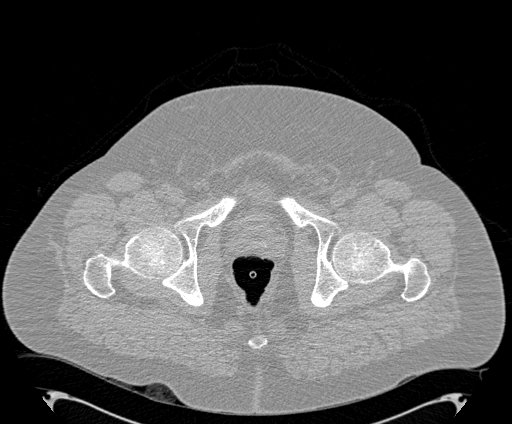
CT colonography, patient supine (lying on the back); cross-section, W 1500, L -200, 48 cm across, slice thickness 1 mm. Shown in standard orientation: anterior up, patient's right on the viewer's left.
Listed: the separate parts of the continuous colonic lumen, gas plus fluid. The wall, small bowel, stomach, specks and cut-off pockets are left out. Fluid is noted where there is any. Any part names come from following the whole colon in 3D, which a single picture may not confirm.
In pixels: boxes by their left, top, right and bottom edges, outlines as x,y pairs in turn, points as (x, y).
The slice lies about 17 cm below the top of the iliac crests. The open lumen of the colon shows in one place.
1. Rectum, near the midline: outline (243,257,243,259,249,257,250,259,258,258,263,261,265,259,273,264,269,270,267,283,263,287,263,291,255,304,251,304,247,299,246,291,237,283,235,277,233,263,236,259); 3.0 cm wide.